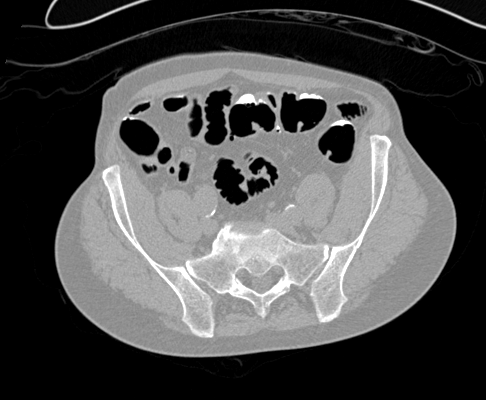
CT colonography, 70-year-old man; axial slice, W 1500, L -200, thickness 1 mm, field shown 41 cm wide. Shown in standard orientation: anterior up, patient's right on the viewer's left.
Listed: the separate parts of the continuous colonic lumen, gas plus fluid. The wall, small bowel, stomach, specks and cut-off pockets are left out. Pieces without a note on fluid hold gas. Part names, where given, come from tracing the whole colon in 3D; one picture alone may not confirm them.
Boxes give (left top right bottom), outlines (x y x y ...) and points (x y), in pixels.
The fluid lies against the anterior wall of the bowel, so the patient is prone (face down).
Height: about 6 cm below the top of the iliac crests. The open lumen of the colon shows in 5 places.
Cecum, on the patient's right, at (120 119 158 154): 2.4 cm wide, gas-filled; some tagged residue lies along the wall. Cecum, on the patient's right, at (158 148 170 162): 0.9 cm wide. Sigmoid colon, near the midline, at (229 94 274 136): 2.1 cm wide, fluid fills about 15%, tagged bright, near 1180 HU, up to 10 mm deep, fluid at (236 94 264 105). Sigmoid colon, on the patient's left, at (281 93 325 131): 2.4 cm wide, about 10% fluid, contrast-tagged, about 1130 HU, up to 6 mm deep, fluid at (298 94 320 100). Sigmoid-descending junction, on the patient's left, at (319 125 353 162): 2.2 cm wide, gas, with bright residue at its wall.